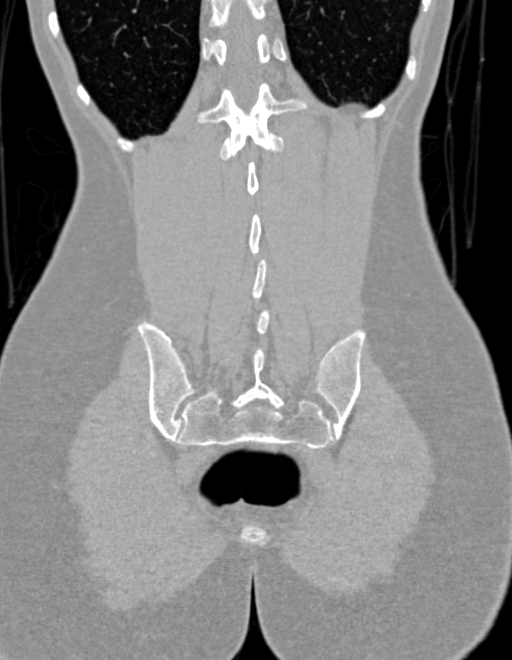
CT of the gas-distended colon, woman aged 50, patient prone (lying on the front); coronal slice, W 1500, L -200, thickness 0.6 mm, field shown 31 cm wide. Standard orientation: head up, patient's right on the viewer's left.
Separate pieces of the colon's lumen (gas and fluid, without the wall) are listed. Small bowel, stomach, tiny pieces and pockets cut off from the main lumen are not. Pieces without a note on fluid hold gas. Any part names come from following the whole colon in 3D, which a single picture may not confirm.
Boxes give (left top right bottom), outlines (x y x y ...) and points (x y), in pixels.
One piece of colon lumen.
1. Sigmoid colon near the rectum, near the midline: (201 451 298 505); 3.0 cm wide.